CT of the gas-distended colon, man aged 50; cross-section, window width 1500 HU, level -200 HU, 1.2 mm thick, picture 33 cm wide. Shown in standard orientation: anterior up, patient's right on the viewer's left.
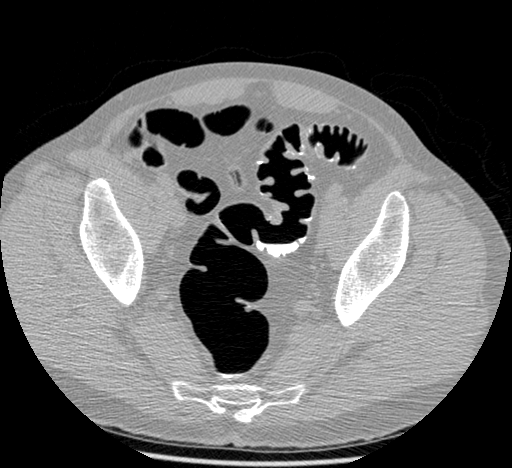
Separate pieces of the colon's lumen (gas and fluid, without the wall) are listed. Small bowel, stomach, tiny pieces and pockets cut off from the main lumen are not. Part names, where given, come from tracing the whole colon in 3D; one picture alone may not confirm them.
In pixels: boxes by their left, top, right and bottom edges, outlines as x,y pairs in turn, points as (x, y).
Position: supine, as the fluid layers on the back side.
The slice lies about 10 cm below the iliac crests. Colon lumen: 4 pieces.
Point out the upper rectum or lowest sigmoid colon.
Near the midline, outline (211,225,227,237,213,237,216,244,245,250,262,264,266,274,266,289,261,297,233,299,244,305,244,312,254,310,265,318,267,343,248,369,238,370,235,372,242,374,232,377,220,375,213,354,195,332,180,296,181,281,188,271,208,270,204,264,191,262,190,257), 3.6 cm wide, under 5% fluid, contrast-tagged, about 610 HU, up to 3 mm deep, fluid at (l=220, t=373, r=238, b=377).
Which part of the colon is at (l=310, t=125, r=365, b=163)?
Sigmoid colon, 1.1 cm wide, gas-filled; some tagged residue lies along the wall.
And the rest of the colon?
Sigmoid colon, near the midline, outline (278,136,285,149,281,155,303,165,291,168,289,174,293,177,303,173,310,185,295,189,293,195,299,198,309,194,313,202,309,215,297,220,306,226,304,240,294,250,274,256,258,246,261,240,253,227,249,230,252,242,239,241,222,222,220,212,230,206,249,204,258,208,269,224,279,226,283,222,282,213,289,211,290,206,272,197,270,191,261,190,262,186,275,183,273,176,262,179,258,176,260,165,270,161,265,154), 1.9 cm wide, about 10% fluid, tagged (1140 HU), up to 13 mm deep, fluid at (l=258, t=236, r=304, b=256).
Sigmoid colon, near the midline, (l=283, t=125, r=299, b=150), 0.9 cm wide, no fluid.
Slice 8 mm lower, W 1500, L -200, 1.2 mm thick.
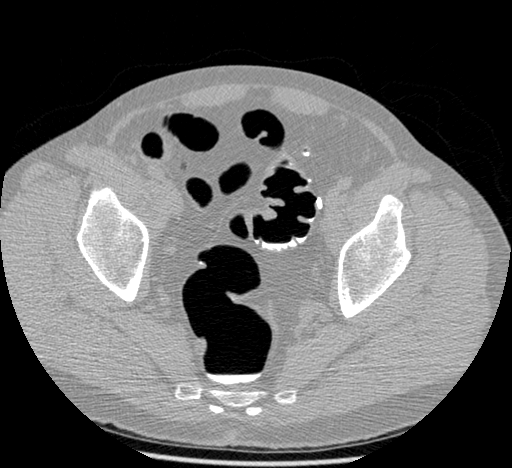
The open lumen of the colon shows in 3 places.
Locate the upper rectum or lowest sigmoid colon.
(l=183, t=246, r=270, b=383), 4.0 cm wide, about 5% fluid, tagged bright, near 1080 HU, up to 8 mm deep, fluid at (l=208, t=372, r=259, b=383).
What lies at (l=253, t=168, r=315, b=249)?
Sigmoid colon, 2.0 cm wide, about 10% fluid, contrast-tagged, about 820 HU, fluid at (l=256, t=235, r=304, b=249).
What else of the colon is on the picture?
Sigmoid colon, near the midline, (l=230, t=216, r=247, b=237), 0.9 cm wide, no fluid.
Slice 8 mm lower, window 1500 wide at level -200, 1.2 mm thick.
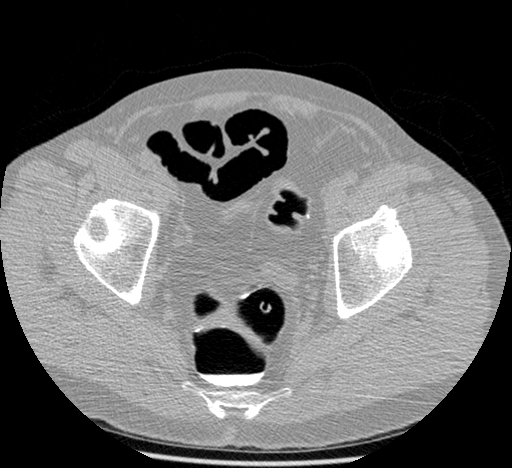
4 separate pieces of colon lumen.
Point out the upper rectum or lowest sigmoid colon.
(l=195, t=295, r=217, b=314), 0.9 cm wide, no fluid.
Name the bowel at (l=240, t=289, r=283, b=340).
Rectum, 2.4 cm wide, filled with gas.
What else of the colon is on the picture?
Rectum, (l=194, t=329, r=264, b=385), 3.4 cm wide, 25% of it is fluid, tagged bright, near 1090 HU, up to 9 mm deep, fluid at (l=201, t=372, r=262, b=385).
Sigmoid colon, near the midline, outline (285,191,294,195,294,197,298,201,301,201,303,204,302,206,304,208,303,212,293,210,290,213,290,217,292,218,291,220,293,222,291,223,293,224,276,223,269,218,270,215,276,216,278,214,278,212,274,208,276,202,284,203,286,201,286,199,281,194), 0.9 cm wide, gas-filled, no fluid.